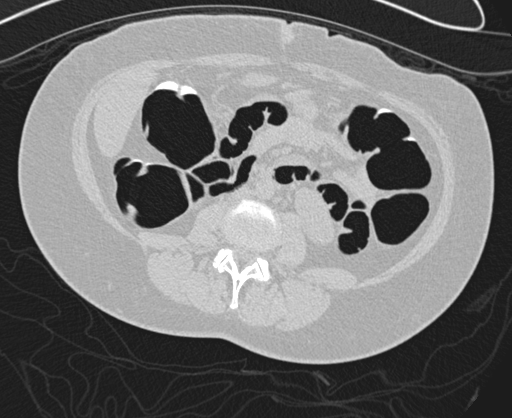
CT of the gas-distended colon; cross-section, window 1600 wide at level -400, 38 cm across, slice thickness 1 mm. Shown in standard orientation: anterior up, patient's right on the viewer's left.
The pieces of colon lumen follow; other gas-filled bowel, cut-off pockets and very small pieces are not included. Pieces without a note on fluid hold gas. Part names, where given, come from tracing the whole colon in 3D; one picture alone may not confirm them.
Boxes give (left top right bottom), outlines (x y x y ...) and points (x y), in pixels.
Patient prone: fluid settles along the front wall.
The slice lies about 5 cm above the top of the iliac crests. 5 separate pieces of colon lumen.
Ascending colon, on the patient's right, at (114 158 187 227): 3.8 cm wide. Transverse colon near the hepatic flexure, on the patient's right, at (142 82 214 168): 4.3 cm wide, fluid fills about 10%, tagged bright, near 730 HU, fluid at (154 82 196 98). Hepatic flexure running into the ascending colon, on the patient's right, at (187 175 203 200): 0.8 cm wide. Transverse colon, on the patient's left, at outline (359 106 375 109 374 120 381 114 391 113 406 125 409 132 401 139 416 143 430 170 425 185 386 189 371 181 367 162 381 151 380 147 363 152 353 148 348 138 348 119): 3.5 cm wide, gas, with bright residue at its wall. Descending colon, on the patient's left, at (371 194 428 243): 3.1 cm wide.